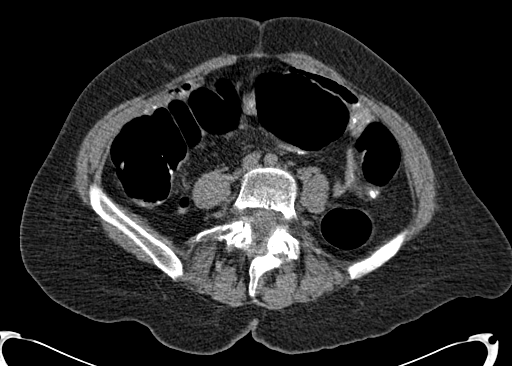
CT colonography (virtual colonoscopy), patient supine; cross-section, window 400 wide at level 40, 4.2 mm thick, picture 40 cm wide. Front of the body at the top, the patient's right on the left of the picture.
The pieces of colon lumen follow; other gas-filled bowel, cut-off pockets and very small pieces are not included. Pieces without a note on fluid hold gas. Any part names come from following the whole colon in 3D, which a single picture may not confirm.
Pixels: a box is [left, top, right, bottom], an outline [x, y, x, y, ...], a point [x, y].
Level: about 1 cm below the iliac crests. The open lumen of the colon shows in 6 places.
Colon, on the patient's right, at outline [160, 109, 166, 111, 175, 127, 184, 154, 173, 165, 163, 153, 168, 190, 164, 197, 149, 196, 148, 199, 125, 186, 122, 177, 126, 159, 123, 156, 116, 163, 112, 147, 128, 124, 144, 117, 153, 118]: 3.5 cm wide. Colon, on the patient's right, at outline [176, 102, 181, 103, 186, 107, 197, 128, 197, 139, 193, 142, 190, 142, 187, 139, 180, 125, 180, 122, 171, 108, 171, 104]: 1.1 cm wide. Colon, on the patient's right, at [191, 85, 236, 131]: 2.4 cm wide. Colon, on the patient's left, at [257, 75, 346, 148]: 4.7 cm wide. Colon, on the patient's left, at [322, 210, 369, 247]: 2.8 cm wide. Colon, on the patient's left, at [359, 126, 398, 182]: 2.5 cm wide.